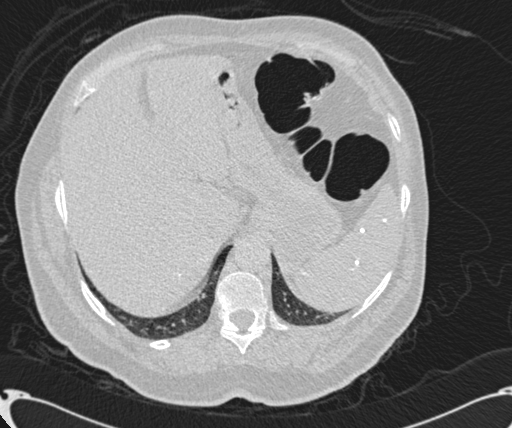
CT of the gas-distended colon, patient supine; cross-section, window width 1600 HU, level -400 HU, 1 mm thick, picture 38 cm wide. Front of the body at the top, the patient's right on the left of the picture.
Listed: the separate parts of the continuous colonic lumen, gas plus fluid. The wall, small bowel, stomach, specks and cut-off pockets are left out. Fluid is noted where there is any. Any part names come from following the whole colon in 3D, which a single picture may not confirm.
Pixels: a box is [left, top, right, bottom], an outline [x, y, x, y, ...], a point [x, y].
Height: about 16 cm above the iliac crests. The open lumen of the colon shows in 4 places.
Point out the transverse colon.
On the patient's left, outline [278, 54, 304, 59, 317, 68, 314, 61, 319, 61, 333, 71, 333, 79, 325, 81, 317, 93, 302, 92, 304, 102, 296, 109, 309, 108, 308, 117, 301, 125, 285, 132, 273, 129, 267, 122, 255, 82, 260, 66, 265, 62, 271, 63], 3.5 cm wide; left colic (splenic) flexure running into the transverse colon, on the patient's left, outline [307, 127, 318, 129, 320, 135, 304, 151, 300, 152, 296, 145, 297, 140, 294, 137, 292, 137, 297, 132], 1.4 cm wide.
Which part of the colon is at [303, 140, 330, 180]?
Left colic (splenic) flexure, 1.7 cm wide.
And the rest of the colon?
Descending colon running into the left colic (splenic) flexure, on the patient's left, [326, 134, 388, 200], 3.8 cm wide.